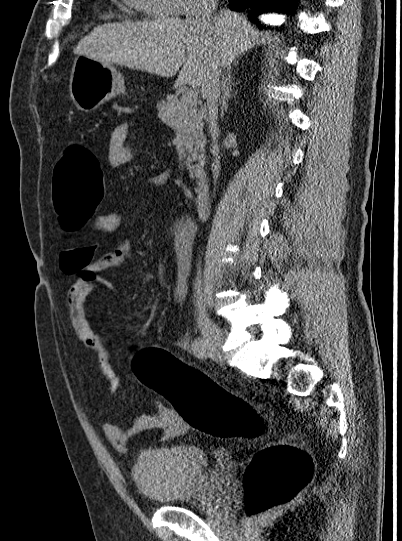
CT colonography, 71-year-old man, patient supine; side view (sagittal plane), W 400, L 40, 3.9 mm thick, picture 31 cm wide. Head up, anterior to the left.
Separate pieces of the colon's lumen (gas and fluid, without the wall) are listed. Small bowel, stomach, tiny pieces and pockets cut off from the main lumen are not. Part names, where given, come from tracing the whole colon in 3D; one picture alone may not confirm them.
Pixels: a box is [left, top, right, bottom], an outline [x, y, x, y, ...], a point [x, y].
The plane lies 2 cm right of the midline. 3 separate pieces of colon lumen.
1. Transverse colon: [53, 153, 102, 227]; 3.7 cm wide; gas only.
2. Sigmoid colon near the rectum: outline [151, 349, 166, 352, 241, 402, 254, 416, 257, 428, 221, 435, 193, 425, 162, 391, 138, 376, 134, 360, 142, 351]; 3.5 cm wide; filled with gas.
3. Rectum: [245, 447, 311, 511]; 4.1 cm wide; filled with gas.